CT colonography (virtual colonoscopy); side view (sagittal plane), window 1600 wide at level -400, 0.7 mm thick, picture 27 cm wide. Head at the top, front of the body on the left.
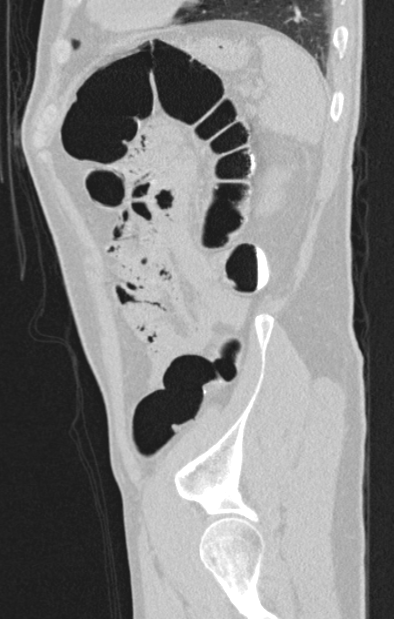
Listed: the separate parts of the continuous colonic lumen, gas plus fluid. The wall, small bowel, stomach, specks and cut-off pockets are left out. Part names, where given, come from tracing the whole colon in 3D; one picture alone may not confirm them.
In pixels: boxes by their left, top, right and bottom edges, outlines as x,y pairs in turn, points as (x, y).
The fluid lies against the posterior wall of the bowel, so the patient is supine.
The plane lies 10 cm left of the midline. The open lumen of the colon shows in 7 places.
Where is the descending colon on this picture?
Outline (226,100,229,101,233,107,235,113,234,119,219,128,208,138,202,138,196,132,196,128,207,117,211,115,221,103), 1.3 cm wide, filled with gas; outline (221,183,241,184,242,186,240,199,231,201,232,207,241,217,239,218,240,223,225,235,226,241,219,246,209,247,206,246,203,239,206,218,216,199,215,191), 2.0 cm wide, no fluid; outline (236,123,240,123,240,125,244,128,245,133,247,135,246,140,240,145,228,149,227,151,220,153,215,152,211,146,211,142), 1.3 cm wide, filled with gas; (l=216, t=149, r=249, b=178), 1.7 cm wide, gas-filled; some tagged residue lies along the wall; (l=226, t=244, r=268, b=290), 2.6 cm wide, 25% of it is fluid, tagged bright, near 1000 HU, up to 10 mm deep, fluid at (l=254, t=247, r=268, b=289).
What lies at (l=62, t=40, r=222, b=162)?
Splenic flexure running into the transverse colon, 4.1 cm wide, no fluid.
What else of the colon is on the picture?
Sigmoid colon near the descending colon, outline (232,342,238,345,232,357,234,376,225,380,216,370,215,377,201,385,202,396,193,417,172,423,173,434,151,454,143,454,134,438,133,420,138,404,151,393,166,388,164,375,176,358,199,356,213,363), 2.6 cm wide, gas-filled, no fluid.